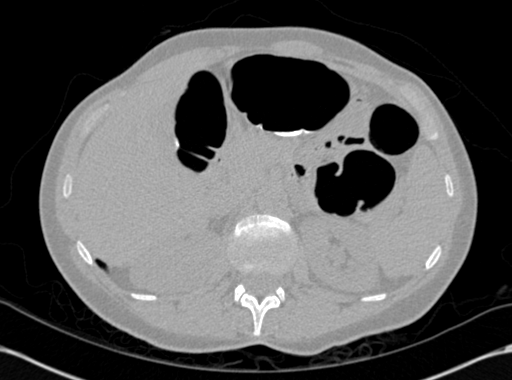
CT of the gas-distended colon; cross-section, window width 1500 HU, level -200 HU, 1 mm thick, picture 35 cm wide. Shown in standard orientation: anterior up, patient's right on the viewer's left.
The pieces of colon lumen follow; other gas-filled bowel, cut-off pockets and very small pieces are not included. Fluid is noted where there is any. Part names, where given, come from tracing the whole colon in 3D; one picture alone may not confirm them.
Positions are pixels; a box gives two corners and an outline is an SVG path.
The fluid lies against the back wall of the bowel, so the patient is supine (lying on the back).
Height: about 10 cm above the top of the iliac crests. Colon lumen: 4 pieces.
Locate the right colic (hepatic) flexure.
On the patient's right, x1=175 y1=71 x2=226 y2=170, 3.4 cm wide.
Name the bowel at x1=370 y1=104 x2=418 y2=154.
Left colic (splenic) flexure, 3.0 cm wide.
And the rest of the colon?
Transverse colon, near the midline, x1=232 y1=55 x2=348 y2=135, 5.2 cm wide, under 5% fluid, tagged bright, near 790 HU, up to 5 mm deep, fluid at x1=273 y1=128 x2=310 y2=135.
Descending colon, on the patient's left, x1=315 y1=151 x2=394 y2=215, 3.2 cm wide.